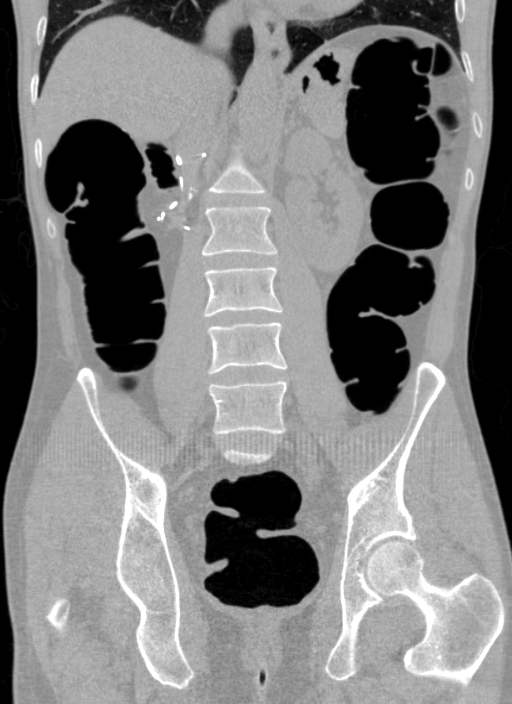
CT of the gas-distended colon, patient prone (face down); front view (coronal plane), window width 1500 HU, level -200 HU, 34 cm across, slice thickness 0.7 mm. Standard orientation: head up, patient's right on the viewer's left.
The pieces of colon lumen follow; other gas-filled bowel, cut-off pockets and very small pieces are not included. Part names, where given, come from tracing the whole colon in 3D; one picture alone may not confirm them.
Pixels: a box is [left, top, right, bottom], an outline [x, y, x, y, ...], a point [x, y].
The open lumen of the colon shows in 6 places.
Right colic (hepatic) flexure running into the ascending colon, on the patient's right, at outline [87, 120, 126, 133, 143, 163, 144, 184, 135, 195, 143, 225, 119, 241, 153, 239, 157, 259, 140, 267, 157, 268, 163, 294, 149, 303, 162, 304, 164, 316, 158, 337, 131, 342, 155, 348, 146, 365, 129, 371, 116, 371, 98, 353, 110, 344, 95, 341, 87, 285, 66, 237, 67, 224, 76, 223, 66, 214, 89, 204, 81, 198, 85, 186, 76, 183, 63, 211, 50, 202, 46, 187, 49, 156, 71, 126]: 4.4 cm wide, no fluid. Rectum near the sigmoid colon, near the midline, at [205, 472, 318, 607]: 4.6 cm wide, no fluid. Descending colon near the sigmoid colon, on the patient's left, at outline [372, 245, 405, 255, 408, 268, 422, 268, 416, 258, 424, 257, 433, 274, 431, 296, 425, 303, 418, 300, 418, 308, 412, 312, 393, 316, 369, 306, 357, 313, 360, 318, 378, 316, 390, 320, 401, 330, 405, 341, 394, 353, 407, 351, 407, 371, 396, 385, 397, 392, 387, 408, 380, 412, 361, 410, 351, 402, 346, 387, 360, 380, 353, 377, 344, 381, 339, 377, 331, 355, 334, 350, 327, 315, 332, 289]: 4.1 cm wide, gas-filled, no fluid. Descending colon running into the splenic flexure, on the patient's left, at [347, 38, 438, 182]: 4.8 cm wide, gas-filled, no fluid. Descending colon, on the patient's left, at [371, 182, 448, 249]: 4.4 cm wide, no fluid. Splenic flexure, on the patient's left, at [433, 45, 449, 74]: 1.0 cm wide, gas-filled, no fluid.